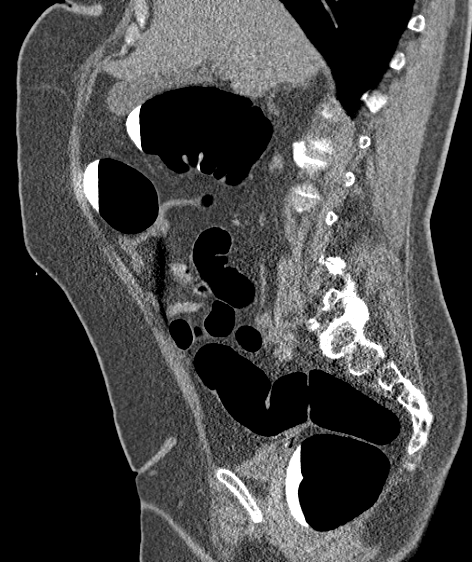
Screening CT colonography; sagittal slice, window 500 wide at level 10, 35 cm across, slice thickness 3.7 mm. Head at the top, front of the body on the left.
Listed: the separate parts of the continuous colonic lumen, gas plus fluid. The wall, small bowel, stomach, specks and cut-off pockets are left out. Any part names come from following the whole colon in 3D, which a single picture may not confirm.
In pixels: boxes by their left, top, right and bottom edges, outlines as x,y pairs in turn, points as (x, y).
Patient prone: fluid settles along the anterior wall.
The plane lies 3 cm right of the midline. Colon lumen: 5 pieces.
1. Colonic loop: (l=84, t=160, r=156, b=232); 4.2 cm wide; fluid fills about 15%, tagged (1190 HU), up to 13 mm deep, fluid at (l=84, t=161, r=101, b=208).
2. Colonic loop: (l=126, t=88, r=270, b=182); 4.7 cm wide; fluid fills about 5%, tagged bright, near 960 HU, up to 13 mm deep, fluid at (l=126, t=106, r=142, b=148).
3. Colonic loop: outline (211,344,229,347,262,372,268,383,263,399,266,412,271,409,274,384,284,376,304,374,305,419,265,435,234,418,218,387,210,387,196,368,200,349); 3.5 cm wide; filled with gas.
4. Rectum: (l=286, t=435, r=388, b=529); 6.4 cm wide; fluid fills about 15%, tagged (850 HU), up to 18 mm deep, fluid at (l=286, t=447, r=309, b=524).
5. Colonic loop: outline (315,371,342,382,380,409,390,412,398,424,396,434,388,441,378,442,317,423,312,418,309,395,311,372); 3.4 cm wide; filled with gas.